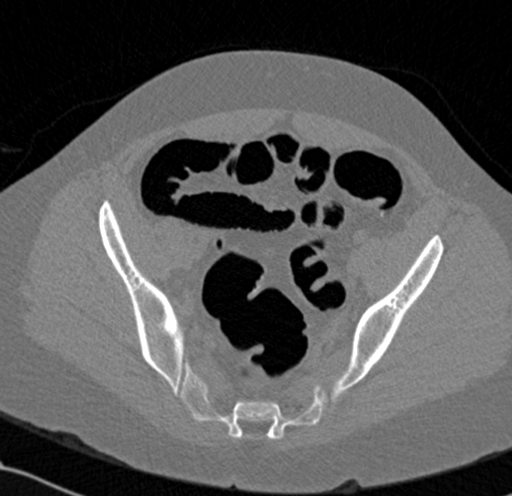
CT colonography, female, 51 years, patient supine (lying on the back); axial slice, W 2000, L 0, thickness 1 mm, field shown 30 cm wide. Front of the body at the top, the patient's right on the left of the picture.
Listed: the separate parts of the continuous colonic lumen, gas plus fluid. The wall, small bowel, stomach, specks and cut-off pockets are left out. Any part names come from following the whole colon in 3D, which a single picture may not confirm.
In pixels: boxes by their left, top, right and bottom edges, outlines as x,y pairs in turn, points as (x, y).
Height: about 8 cm below the top of the iliac crests. Colon lumen: 3 pieces.
1. Sigmoid colon near the rectum, near the midline: outline (230,253,253,261,262,269,246,294,248,301,266,289,275,289,302,315,305,351,282,372,269,374,252,359,265,350,261,342,247,348,234,345,222,330,220,319,203,302,207,273); 3.0 cm wide; filled with gas.
2. Sigmoid colon, on the patient's left: outline (302,246,308,246,314,252,302,260,301,264,304,268,309,268,320,261,326,267,325,272,316,277,308,289,315,293,326,284,339,283,344,291,344,298,339,305,320,309,307,298,296,283,290,259,292,253); 1.4 cm wide; no fluid.
3. Sigmoid colon, on the patient's left: (l=334, t=151, r=401, b=208); 2.6 cm wide; gas only.
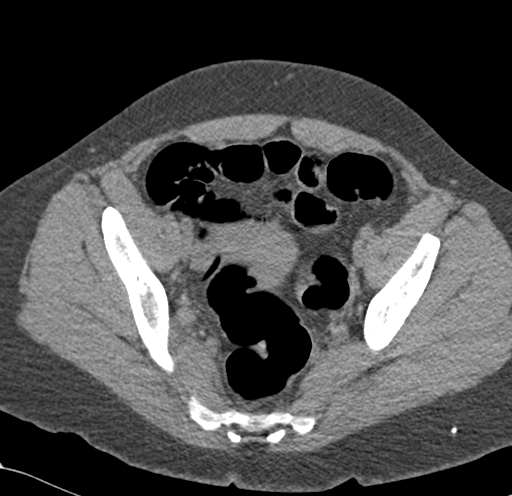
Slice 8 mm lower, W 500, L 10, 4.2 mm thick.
Colon lumen: 3 pieces.
1. Sigmoid colon near the rectum, near the midline: outline (229,271,252,282,244,287,245,296,265,295,287,308,309,340,308,354,301,366,290,372,281,386,262,394,246,395,230,381,227,364,233,354,251,353,263,364,271,349,267,336,255,341,235,340,224,327,210,291,215,280); 2.7 cm wide; gas-filled, no fluid.
2. Sigmoid colon, on the patient's left: outline (327,259,337,263,344,270,344,280,347,286,346,298,338,306,326,303,308,305,304,302,304,295,312,287,320,290,324,285,324,279,320,276,318,265); 1.5 cm wide; gas only.
3. Sigmoid colon, on the patient's left: (l=328, t=154, r=389, b=198); 1.9 cm wide; filled with gas.
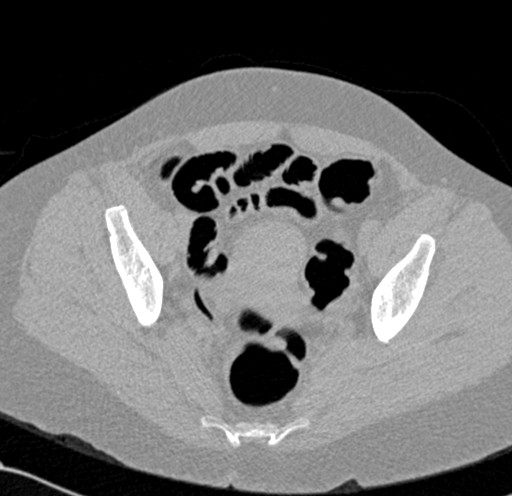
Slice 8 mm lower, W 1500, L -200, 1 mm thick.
5 separate pieces of colon lumen.
1. Upper rectum or lowest sigmoid colon, near the midline: (l=230, t=345, r=297, b=404); 3.2 cm wide; filled with gas.
2. Sigmoid colon near the rectum, near the midline: (l=241, t=314, r=269, b=332); 0.8 cm wide; no fluid.
3. Upper rectum or lowest sigmoid colon: (l=287, t=334, r=304, b=358); 0.9 cm wide; gas only.
4. Sigmoid colon, on the patient's left: outline (325,240,348,251,352,255,352,261,348,267,343,269,343,274,348,280,347,285,320,309,312,301,316,292,310,285,305,272,307,264,313,257,320,262,326,260,328,255,316,248); 2.0 cm wide; gas-filled, no fluid.
5. Sigmoid colon, on the patient's left: (l=319, t=160, r=373, b=202); 2.2 cm wide; no fluid.